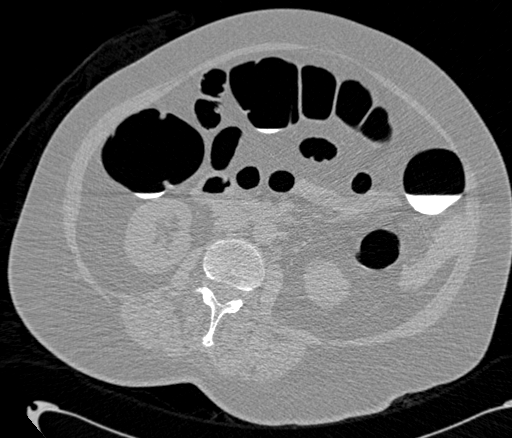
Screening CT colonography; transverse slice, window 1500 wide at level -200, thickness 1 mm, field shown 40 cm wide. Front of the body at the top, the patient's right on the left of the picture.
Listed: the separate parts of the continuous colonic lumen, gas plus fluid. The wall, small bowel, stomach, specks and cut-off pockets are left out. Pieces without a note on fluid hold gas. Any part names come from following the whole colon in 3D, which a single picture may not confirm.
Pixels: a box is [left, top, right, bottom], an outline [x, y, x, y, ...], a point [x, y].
The fluid lies against the posterior wall of the bowel, so the patient is supine (lying on the back).
Level: about 7 cm above the top of the iliac crests. The open lumen of the colon shows in 7 places.
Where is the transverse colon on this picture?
On the patient's left, [230, 58, 298, 132], 4.4 cm wide, under 5% fluid, tagged bright, near 900 HU, up to 4 mm deep, fluid at [258, 128, 279, 132]; on the patient's left, [302, 66, 335, 118], 2.5 cm wide; on the patient's left, [336, 81, 371, 125], 2.5 cm wide; on the patient's left, [361, 108, 389, 139], 1.8 cm wide; on the patient's left, [404, 149, 463, 214], 4.6 cm wide, fluid fills about 25%, contrast-tagged, about 1230 HU, up to 17 mm deep, fluid at [406, 193, 459, 214].
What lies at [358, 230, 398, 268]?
Descending colon, 2.8 cm wide.
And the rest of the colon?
Ascending colon, on the patient's right, [102, 109, 203, 198], 5.3 cm wide, under 5% fluid, tagged (930 HU), up to 7 mm deep, fluid at [135, 190, 163, 198].